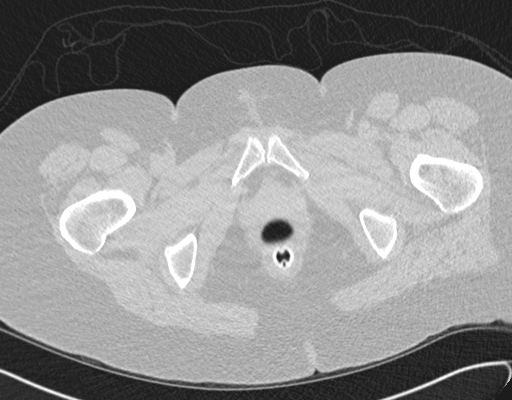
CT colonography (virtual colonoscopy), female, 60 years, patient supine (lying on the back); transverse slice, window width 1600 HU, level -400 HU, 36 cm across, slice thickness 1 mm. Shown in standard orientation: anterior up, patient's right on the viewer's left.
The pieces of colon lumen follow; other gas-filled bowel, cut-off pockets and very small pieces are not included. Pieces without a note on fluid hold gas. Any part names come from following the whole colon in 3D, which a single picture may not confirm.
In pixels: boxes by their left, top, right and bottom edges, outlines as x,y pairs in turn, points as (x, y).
Level: about 18 cm below the top of the iliac crests. The open lumen of the colon shows in one place.
| Part | Place | Width |
| --- | --- | --- |
| rectum | (l=263, t=222, r=290, b=240) | 1.2 cm |
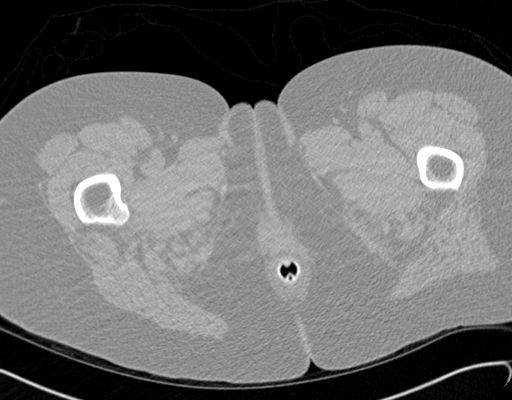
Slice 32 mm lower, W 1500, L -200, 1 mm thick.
Colon lumen: one piece.
| Part | Side | Place | Width | Content |
| --- | --- | --- | --- | --- |
| colon | on the patient's left | (l=281, t=264, r=295, b=275) | 0.5 cm | gas, with bright residue at its wall |